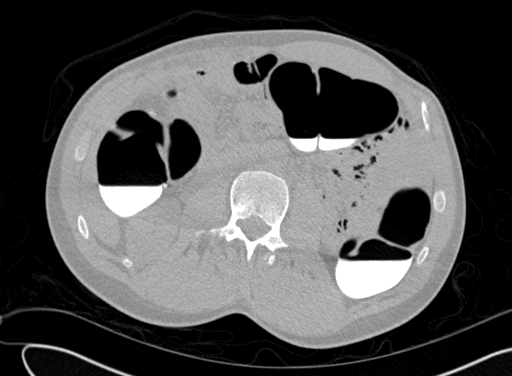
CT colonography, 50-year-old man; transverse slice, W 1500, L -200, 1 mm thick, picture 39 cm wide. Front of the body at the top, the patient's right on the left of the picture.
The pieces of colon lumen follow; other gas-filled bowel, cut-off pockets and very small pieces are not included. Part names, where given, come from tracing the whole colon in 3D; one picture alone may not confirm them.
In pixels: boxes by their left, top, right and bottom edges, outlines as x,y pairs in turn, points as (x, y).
Patient supine: fluid settles along the back wall.
Height: about 7 cm above the iliac crests. 5 separate pieces of colon lumen.
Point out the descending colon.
On the patient's left, (l=338, t=240, r=411, b=298), 3.6 cm wide, about 70% fluid, tagged (780 HU), up to 32 mm deep, fluid at (l=338, t=257, r=411, b=298); on the patient's left, (l=379, t=189, r=429, b=245), 3.3 cm wide, no fluid.
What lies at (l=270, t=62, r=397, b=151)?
Transverse colon, 4.6 cm wide, 10% of it is fluid, tagged bright, near 830 HU, up to 13 mm deep, fluid at (l=290, t=135, r=356, b=151).
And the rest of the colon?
Ascending colon, on the patient's right, (l=97, t=111, r=166, b=216), 5.0 cm wide, about 30% fluid, tagged bright, near 830 HU, up to 26 mm deep, fluid at (l=100, t=183, r=163, b=216).
Ascending colon, on the patient's right, (l=169, t=120, r=200, b=178), 2.3 cm wide, gas-filled, no fluid.